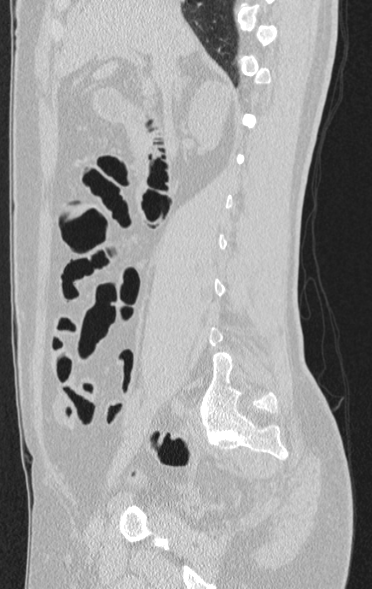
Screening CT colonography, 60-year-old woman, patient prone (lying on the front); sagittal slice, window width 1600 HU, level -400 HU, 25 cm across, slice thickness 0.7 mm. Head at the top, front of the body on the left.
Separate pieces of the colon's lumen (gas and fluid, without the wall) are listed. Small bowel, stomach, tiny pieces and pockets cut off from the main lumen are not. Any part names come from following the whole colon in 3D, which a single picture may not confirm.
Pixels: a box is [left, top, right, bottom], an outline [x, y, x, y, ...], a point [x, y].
The plane lies 3 cm right of the midline. The open lumen of the colon shows in one place.
1. Transverse colon: [60, 208, 106, 252]; 2.2 cm wide; gas only.